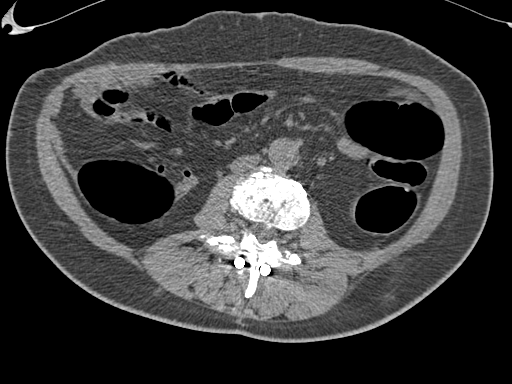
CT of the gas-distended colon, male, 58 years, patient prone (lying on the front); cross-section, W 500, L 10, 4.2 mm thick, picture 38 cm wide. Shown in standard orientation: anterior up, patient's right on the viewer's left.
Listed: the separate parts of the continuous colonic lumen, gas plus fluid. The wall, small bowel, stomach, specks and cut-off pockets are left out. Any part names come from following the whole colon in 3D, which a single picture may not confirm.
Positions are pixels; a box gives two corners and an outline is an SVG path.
The slice lies about 4 cm above the iliac crests. The open lumen of the colon shows in 3 places.
1. Cecum, on the patient's right: x1=79 y1=162 x2=171 y2=221; 4.0 cm wide; filled with gas.
2. Transverse colon, on the patient's left: x1=348 y1=103 x2=442 y2=158; 3.8 cm wide; filled with gas.
3. Descending colon, on the patient's left: x1=357 y1=187 x2=414 y2=231; 3.1 cm wide; no fluid.